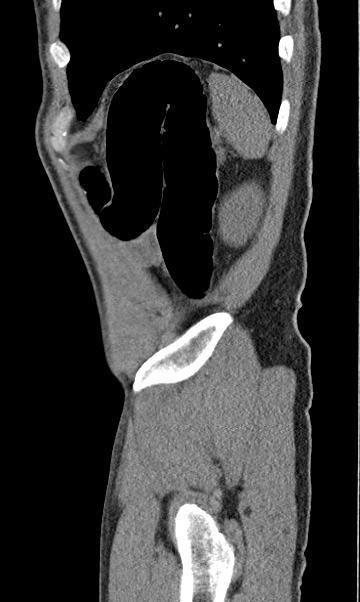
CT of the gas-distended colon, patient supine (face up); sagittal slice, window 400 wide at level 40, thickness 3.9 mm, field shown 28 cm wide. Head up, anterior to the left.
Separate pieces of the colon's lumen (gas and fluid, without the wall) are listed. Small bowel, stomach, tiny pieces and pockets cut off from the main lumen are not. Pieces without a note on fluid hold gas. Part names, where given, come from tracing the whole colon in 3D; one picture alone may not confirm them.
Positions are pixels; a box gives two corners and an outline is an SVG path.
The plane lies 11 cm left of the midline. The open lumen of the colon shows in 2 places.
1. Transverse colon: outline M88 170L95 171L101 177L108 191V199L98 207L94 205L92 202L90 186L88 182L85 180L84 173Z; 1.4 cm wide.
2. Stretch from the descending colon to the transverse colon: x1=102 y1=61 x2=216 y2=292; 4.0 cm wide.